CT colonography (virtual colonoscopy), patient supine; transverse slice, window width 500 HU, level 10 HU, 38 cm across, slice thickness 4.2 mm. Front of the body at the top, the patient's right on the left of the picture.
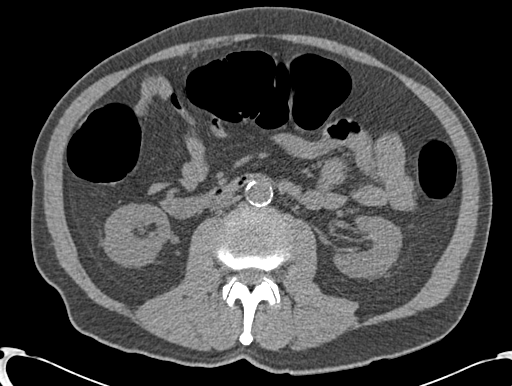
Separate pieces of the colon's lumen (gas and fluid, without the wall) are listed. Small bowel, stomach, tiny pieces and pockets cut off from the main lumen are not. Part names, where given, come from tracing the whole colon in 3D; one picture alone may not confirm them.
Pixels: a box is [left, top, right, bottom], an outline [x, y, x, y, ...], a point [x, y].
Level: about 6 cm above the top of the iliac crests. Colon lumen: 4 pieces.
1. Colon, on the patient's right: [68, 110, 139, 181]; 4.2 cm wide; gas only.
2. Colon, near the midline: [187, 52, 288, 127]; 3.9 cm wide; filled with gas.
3. Colon, on the patient's left: [294, 56, 350, 128]; 3.5 cm wide; gas only.
4. Colon, on the patient's left: [420, 143, 455, 196]; 2.6 cm wide; no fluid.
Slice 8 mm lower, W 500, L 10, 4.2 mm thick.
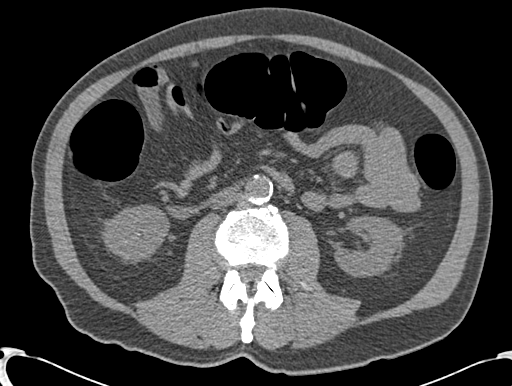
4 separate pieces of colon lumen.
1. Colon, on the patient's right: [72, 100, 142, 179]; 4.4 cm wide; no fluid.
2. Colon, across the midline: [205, 54, 302, 130]; 4.2 cm wide; gas-filled, no fluid.
3. Colon, on the patient's left: outline [294, 53, 302, 53, 327, 62, 335, 66, 343, 76, 345, 87, 342, 96, 324, 112, 323, 119, 318, 125, 309, 125, 309, 108, 299, 95, 291, 63, 291, 56]; 3.4 cm wide; gas only.
4. Colon, on the patient's left: [416, 136, 453, 186]; 2.8 cm wide; gas-filled, no fluid.
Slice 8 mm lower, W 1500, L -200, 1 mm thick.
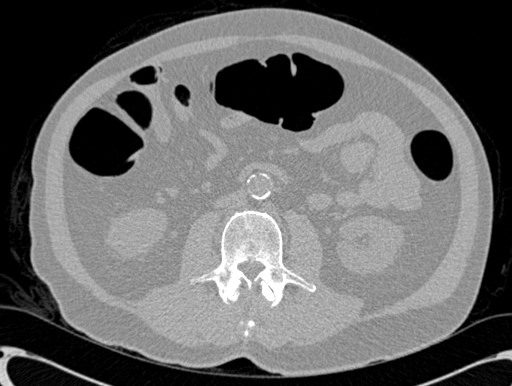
Colon lumen: 4 pieces.
1. Colon, on the patient's right: [70, 108, 142, 175]; 4.4 cm wide; gas only.
2. Colon, on the patient's right: outline [133, 91, 142, 94, 149, 103, 150, 119, 147, 126, 145, 127, 142, 127, 117, 101, 119, 95, 124, 92]; 1.7 cm wide; gas-filled, no fluid.
3. Colon, near the midline: [215, 53, 343, 130]; 3.9 cm wide; gas-filled, no fluid.
4. Colon, on the patient's left: [411, 131, 452, 179]; 2.8 cm wide; gas only.